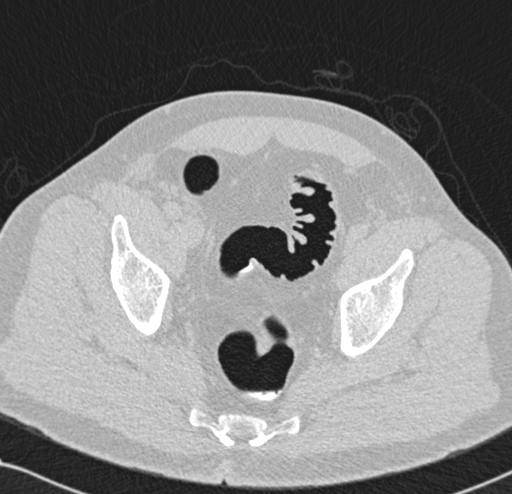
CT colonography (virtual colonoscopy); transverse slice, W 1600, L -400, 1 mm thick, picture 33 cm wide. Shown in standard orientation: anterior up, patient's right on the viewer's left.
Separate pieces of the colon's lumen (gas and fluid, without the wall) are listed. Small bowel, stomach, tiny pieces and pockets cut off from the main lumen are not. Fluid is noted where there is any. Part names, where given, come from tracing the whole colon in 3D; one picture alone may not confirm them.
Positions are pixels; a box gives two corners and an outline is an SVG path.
Patient supine (face up): fluid settles along the back wall.
Height: about 11 cm below the top of the iliac crests. 4 separate pieces of colon lumen.
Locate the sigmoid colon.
Near the midline, outline M302 178L322 184L330 192L327 205L334 214V227L328 231L332 239L324 240L329 248L322 262L312 258L313 268L291 280L284 273L275 276L253 256L232 274L224 271L222 246L243 227L279 229L285 234L286 248L291 254L295 252V240L300 245L307 243V237L293 227L302 229L304 225L299 221L312 223L316 217L311 212L296 214L303 209L293 207L290 202L294 194L309 197L315 193L314 187L302 185L303 181L298 180Z, 2.3 cm wide, gas-filled; some tagged residue lies along the wall.
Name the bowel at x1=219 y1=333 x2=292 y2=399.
Rectum near the sigmoid colon, 2.7 cm wide, fluid fills about 10%, contrast-tagged, about 390 HU, up to 8 mm deep, fluid at x1=242 y1=388 x2=280 y2=399.
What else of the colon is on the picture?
Cecum, on the patient's right, x1=184 y1=156 x2=217 y2=193, 2.0 cm wide.
Upper rectum or lowest sigmoid colon, near the midline, x1=267 y1=321 x2=285 y2=337, 0.7 cm wide.